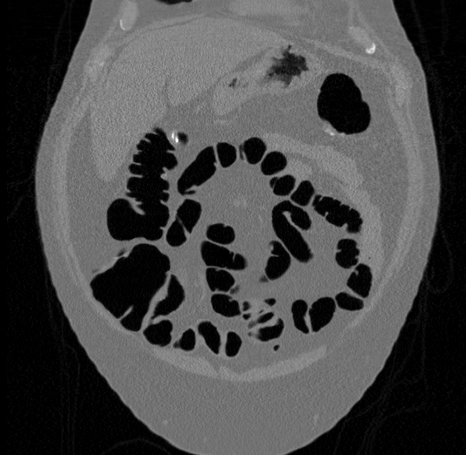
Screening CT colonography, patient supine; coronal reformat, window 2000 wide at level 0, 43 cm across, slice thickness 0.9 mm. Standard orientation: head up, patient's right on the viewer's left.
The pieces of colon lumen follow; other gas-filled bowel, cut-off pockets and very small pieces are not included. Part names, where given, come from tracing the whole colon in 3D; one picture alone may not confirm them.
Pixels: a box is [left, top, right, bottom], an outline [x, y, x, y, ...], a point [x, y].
Colon lumen: 5 pieces.
Cecum, on the patient's right, at outline [139, 244, 153, 246, 165, 255, 169, 268, 164, 272, 162, 284, 151, 296, 139, 328, 134, 330, 126, 328, 121, 322, 134, 306, 131, 304, 117, 317, 96, 299, 91, 282, 97, 275, 112, 268, 119, 259, 127, 258]: 4.4 cm wide, no fluid. Transverse colon, on the patient's right, at outline [157, 129, 163, 132, 173, 148, 165, 152, 171, 153, 176, 160, 170, 168, 163, 165, 163, 172, 159, 174, 167, 182, 167, 188, 162, 189, 167, 199, 159, 202, 167, 207, 168, 217, 164, 226, 159, 227, 161, 235, 156, 239, 144, 236, 116, 239, 108, 227, 108, 209, 115, 200, 126, 200, 136, 214, 146, 213, 139, 206, 143, 202, 130, 196, 128, 194, 132, 191, 127, 186, 131, 178, 144, 176, 132, 172, 129, 167, 142, 164, 134, 160, 134, 155, 142, 152, 137, 146, 141, 140, 149, 143, 151, 140, 145, 136, 150, 133, 158, 135]: 2.9 cm wide, filled with gas. Sigmoid colon, on the patient's left, at [259, 313, 272, 322]: 0.5 cm wide, filled with gas. Sigmoid colon, on the patient's left, at outline [279, 320, 282, 323, 282, 328, 279, 334, 266, 340, 262, 340, 259, 337, 261, 335, 260, 329, 278, 325, 280, 322]: 1.1 cm wide, gas-filled, no fluid. Left colic (splenic) flexure, on the patient's left, at [318, 73, 369, 133]: 3.9 cm wide, gas-filled, no fluid.